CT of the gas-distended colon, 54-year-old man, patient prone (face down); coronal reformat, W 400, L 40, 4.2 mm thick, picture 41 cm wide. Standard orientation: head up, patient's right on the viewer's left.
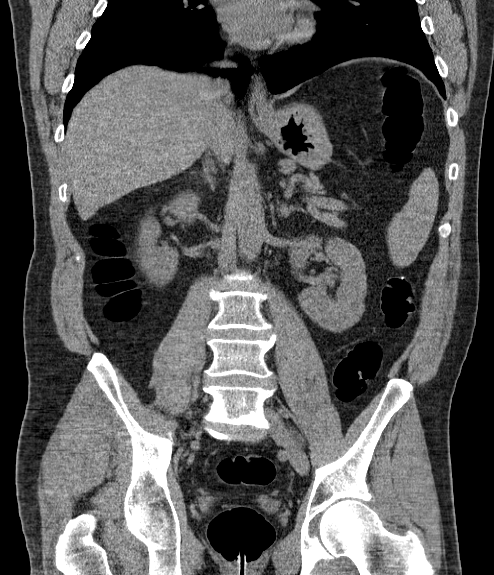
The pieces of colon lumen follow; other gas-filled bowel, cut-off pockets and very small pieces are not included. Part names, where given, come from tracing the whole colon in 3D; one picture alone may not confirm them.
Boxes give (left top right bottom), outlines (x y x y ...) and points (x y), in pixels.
12 separate pieces of colon lumen.
1. Ascending colon near the hepatic flexure, on the patient's right: (94 239 122 254); 1.2 cm wide; no fluid.
2. Ascending colon near the hepatic flexure, on the patient's right: (94 260 132 281); 1.7 cm wide; gas only.
3. Ascending colon near the hepatic flexure, on the patient's right: (96 227 112 236); 0.7 cm wide; gas-filled, no fluid.
4. Ascending colon, on the patient's right: outline (125 282 130 282 132 285 128 288 121 289 111 294 107 294 100 288 104 285); 0.9 cm wide; no fluid.
5. Ascending colon, on the patient's right: (108 291 138 319); 1.8 cm wide; gas-filled, no fluid.
6. Rectum, near the midline: (208 509 274 561); 2.9 cm wide; filled with gas.
7. Rectosigmoid region, near the midline: (219 457 274 483); 1.9 cm wide; gas-filled, no fluid.
8. Junction of the sigmoid and descending colon, on the patient's left: outline (367 343 374 344 380 351 375 371 372 376 368 372 364 377 363 371 358 367 355 370 357 374 356 380 363 382 360 383 358 392 350 398 342 399 338 392 343 390 334 382 335 372 339 365 349 357 349 354 355 351 357 346); 2.1 cm wide; gas-filled, no fluid.
9. Descending colon, on the patient's left: outline (394 279 403 281 407 286 408 293 403 300 410 306 410 309 405 311 402 322 395 326 388 323 388 314 382 307 384 302 382 298 383 291 385 289 397 290 399 288 396 284 390 281); 1.8 cm wide; gas-filled, no fluid.
10. Left colic (splenic) flexure, on the patient's left: (383 68 402 83); 0.9 cm wide; gas-filled, no fluid.
11. Descending colon running into the left colic (splenic) flexure, on the patient's left: (384 80 421 149); 3.0 cm wide; gas only.
12. Descending colon, on the patient's left: (385 152 410 162); 0.8 cm wide; filled with gas.